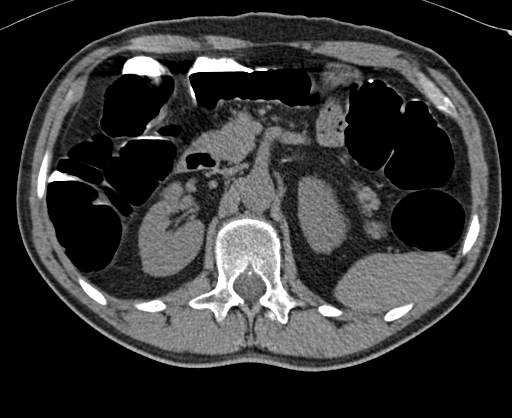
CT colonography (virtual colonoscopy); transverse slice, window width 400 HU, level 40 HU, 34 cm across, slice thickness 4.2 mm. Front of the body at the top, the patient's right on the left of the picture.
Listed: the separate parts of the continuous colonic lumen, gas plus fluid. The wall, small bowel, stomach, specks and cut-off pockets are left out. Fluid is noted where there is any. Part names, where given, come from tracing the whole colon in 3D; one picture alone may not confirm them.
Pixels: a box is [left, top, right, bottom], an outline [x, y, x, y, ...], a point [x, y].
Position: prone (lying on the front), as the fluid layers on the anterior side.
The slice lies about 12 cm above the top of the iliac crests. Colon lumen: 9 pieces.
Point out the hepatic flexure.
Transverse colon running into the hepatic flexure, on the patient's right, outline [148, 140, 168, 143, 171, 148, 170, 160, 161, 178, 149, 174, 155, 184, 141, 201, 133, 203, 109, 180, 107, 168, 115, 158, 135, 167, 137, 165, 122, 152, 132, 142], 2.2 cm wide, gas-filled; some tagged residue lies along the wall; on the patient's right, [112, 192, 127, 210], 0.4 cm wide.
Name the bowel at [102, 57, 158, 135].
Transverse colon, 3.0 cm wide, 15% of it is fluid, tagged bright, near 1490 HU, up to 14 mm deep, fluid at [123, 57, 144, 77].
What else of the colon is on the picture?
Ascending colon near the hepatic flexure, on the patient's right, outline [54, 172, 60, 172, 68, 182, 88, 187, 93, 195, 87, 202, 94, 208, 105, 206, 119, 225, 117, 243, 106, 263, 85, 270, 74, 262, 68, 248, 60, 241, 48, 203, 48, 180], 3.6 cm wide, fluid fills about 5%, contrast-tagged, about 1050 HU, up to 9 mm deep, fluid at [48, 172, 67, 185].
Ascending colon, on the patient's right, outline [64, 160, 70, 160, 97, 171, 100, 180, 97, 182, 93, 182, 75, 173, 59, 169, 60, 163], 0.8 cm wide.
Ascending colon, on the patient's right, outline [98, 139, 104, 140, 106, 144, 102, 146, 108, 154, 107, 158, 102, 165, 98, 166, 69, 155, 74, 149, 84, 144, 93, 144, 101, 146, 102, 145], 1.3 cm wide.
Transverse colon, across the midline, [191, 58, 309, 104], 2.6 cm wide, fluid fills about 20%, tagged (890 HU), up to 12 mm deep, fluid at [191, 58, 259, 75].
Transverse colon, on the patient's left, [346, 82, 452, 188], 3.6 cm wide.
Descending colon, on the patient's left, [393, 191, 462, 249], 3.7 cm wide.